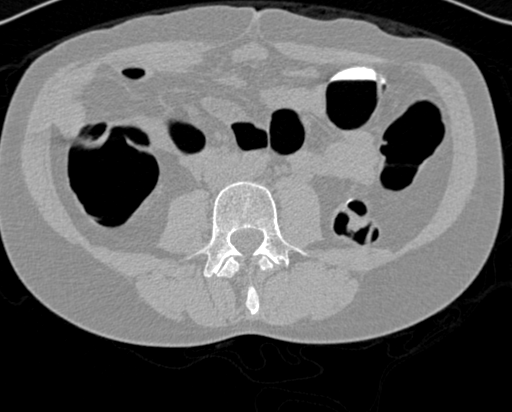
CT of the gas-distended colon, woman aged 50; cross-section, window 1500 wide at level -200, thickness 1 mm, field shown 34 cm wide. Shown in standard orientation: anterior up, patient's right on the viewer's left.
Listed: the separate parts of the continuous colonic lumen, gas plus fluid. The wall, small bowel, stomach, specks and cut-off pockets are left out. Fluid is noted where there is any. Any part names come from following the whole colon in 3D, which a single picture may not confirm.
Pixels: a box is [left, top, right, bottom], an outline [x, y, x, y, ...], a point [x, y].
Patient prone: fluid settles along the anterior wall.
The slice lies about 3 cm above the iliac crests. The open lumen of the colon shows in 7 places.
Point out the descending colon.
On the patient's left, [334, 213, 349, 234], 0.8 cm wide; on the patient's left, [348, 201, 365, 214], 0.7 cm wide; on the patient's left, [353, 227, 368, 243], 0.6 cm wide.
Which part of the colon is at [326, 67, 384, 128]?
Transverse colon, 3.3 cm wide, 20% of it is fluid, contrast-tagged, about 890 HU, up to 11 mm deep, fluid at [331, 67, 384, 82].
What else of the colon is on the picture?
Ascending colon near the cecum, on the patient's right, [68, 127, 158, 226], 4.7 cm wide.
Cecum-ascending junction, on the patient's right, [87, 124, 105, 138], 0.7 cm wide.
Transverse colon, on the patient's left, outline [422, 101, 438, 109, 443, 125, 441, 140, 416, 166, 407, 185, 399, 189, 385, 187, 381, 174, 389, 165, 380, 149, 388, 144, 384, 134, 411, 106], 3.1 cm wide.